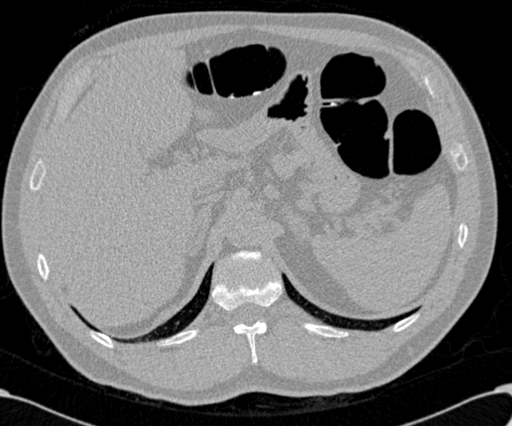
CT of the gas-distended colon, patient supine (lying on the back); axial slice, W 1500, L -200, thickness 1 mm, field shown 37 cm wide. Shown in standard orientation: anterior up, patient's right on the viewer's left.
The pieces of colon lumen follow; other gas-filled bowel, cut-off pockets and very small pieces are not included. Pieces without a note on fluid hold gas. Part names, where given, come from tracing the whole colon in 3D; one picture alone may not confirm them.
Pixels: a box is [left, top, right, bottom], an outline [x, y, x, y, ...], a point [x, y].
Level: about 13 cm above the top of the iliac crests. Colon lumen: 4 pieces.
1. Transverse colon, on the patient's right: [193, 63, 212, 93]; 1.0 cm wide.
2. Transverse colon, near the midline: [210, 45, 285, 96]; 3.3 cm wide.
3. Left colic (splenic) flexure running into the transverse colon, on the patient's left: [321, 53, 388, 177]; 3.4 cm wide.
4. Left colic (splenic) flexure, on the patient's left: [393, 110, 440, 174]; 3.3 cm wide.